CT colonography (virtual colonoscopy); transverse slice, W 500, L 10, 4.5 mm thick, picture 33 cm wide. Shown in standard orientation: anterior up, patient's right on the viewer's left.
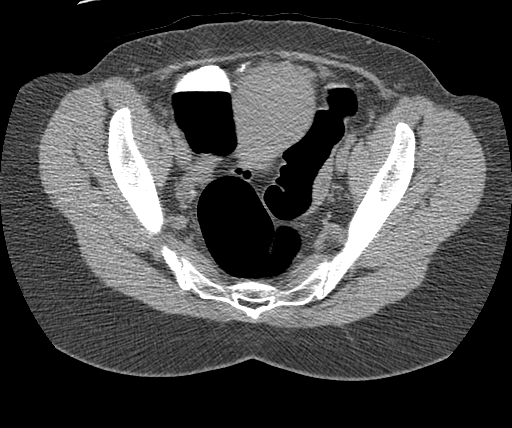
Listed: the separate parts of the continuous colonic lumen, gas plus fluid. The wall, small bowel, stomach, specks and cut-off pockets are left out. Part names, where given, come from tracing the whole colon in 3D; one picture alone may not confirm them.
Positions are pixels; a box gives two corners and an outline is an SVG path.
Patient prone (face down): fluid settles along the front wall.
Level: about 8 cm below the top of the iliac crests. 4 separate pieces of colon lumen.
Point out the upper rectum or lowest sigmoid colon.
Near the midline, x1=198 y1=178 x2=272 y2=276, 4.2 cm wide, gas-filled, no fluid; rectum near the sigmoid colon, near the midline, outline M282 230L291 231L295 235L297 240L296 248L288 262L284 266L278 269L276 272L269 271L272 269L270 267L278 235Z, 1.3 cm wide, no fluid.
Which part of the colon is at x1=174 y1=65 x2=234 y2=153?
Cecum, 3.5 cm wide, about 30% fluid, contrast-tagged, about 500 HU, up to 20 mm deep, fluid at x1=174 y1=65 x2=230 y2=95.
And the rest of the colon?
Sigmoid colon, on the patient's left, outline M340 89L353 96L355 108L340 117L341 136L331 145L311 179L306 207L296 215L278 217L266 202L265 194L271 186L281 194L287 191L277 181L282 176L281 168L288 164L284 153L306 137L318 112H328L332 108L331 98Z, 2.2 cm wide, gas only.